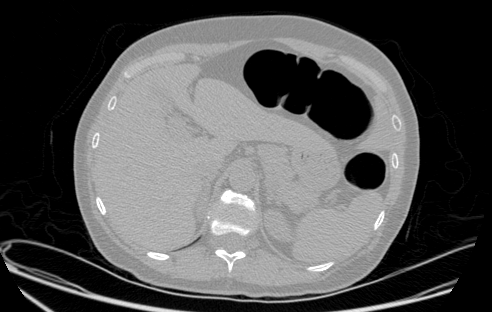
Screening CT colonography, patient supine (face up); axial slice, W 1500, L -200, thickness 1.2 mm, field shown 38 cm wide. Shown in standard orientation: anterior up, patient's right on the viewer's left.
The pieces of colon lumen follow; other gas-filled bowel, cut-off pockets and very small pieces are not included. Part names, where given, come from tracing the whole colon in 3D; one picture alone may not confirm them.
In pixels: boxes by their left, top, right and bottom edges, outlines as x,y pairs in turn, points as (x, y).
Height: about 15 cm above the top of the iliac crests. Colon lumen: 2 pieces.
1. Transverse colon near the left colic (splenic) flexure, on the patient's left: outline (263,50,294,55,297,65,301,58,312,60,319,68,317,79,328,70,343,76,362,91,368,102,370,117,366,127,352,138,341,138,309,116,311,104,301,113,286,109,288,93,279,96,274,106,260,103,244,77,244,67,251,56); 4.1 cm wide; filled with gas.
2. Descending colon near the left colic (splenic) flexure, on the patient's left: (l=345, t=153, r=384, b=188); 2.7 cm wide; gas-filled, no fluid.